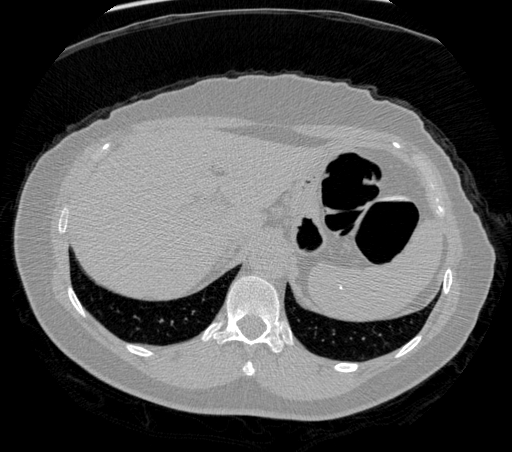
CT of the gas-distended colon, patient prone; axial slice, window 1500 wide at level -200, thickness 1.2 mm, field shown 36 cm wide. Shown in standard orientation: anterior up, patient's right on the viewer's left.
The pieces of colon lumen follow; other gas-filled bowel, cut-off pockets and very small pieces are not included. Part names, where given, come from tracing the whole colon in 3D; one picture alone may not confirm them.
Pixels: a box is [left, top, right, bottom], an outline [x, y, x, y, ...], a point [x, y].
The slice lies about 15 cm above the top of the iliac crests. 2 separate pieces of colon lumen.
1. Splenic flexure running into the transverse colon, on the patient's left: outline [349, 153, 376, 165, 380, 177, 377, 178, 372, 171, 370, 179, 362, 178, 363, 185, 374, 185, 378, 192, 372, 199, 350, 209, 361, 211, 351, 224, 352, 227, 345, 234, 340, 234, 344, 229, 331, 229, 325, 217, 346, 210, 323, 203, 322, 182, 330, 176, 330, 172, 326, 170, 328, 165, 340, 155]; 2.7 cm wide; gas-filled, no fluid.
2. Descending colon running into the splenic flexure, on the patient's left: [356, 196, 418, 263]; 3.5 cm wide; fluid fills about 5%, tagged bright, near 240 HU, up to 4 mm deep, fluid at [381, 196, 409, 201].